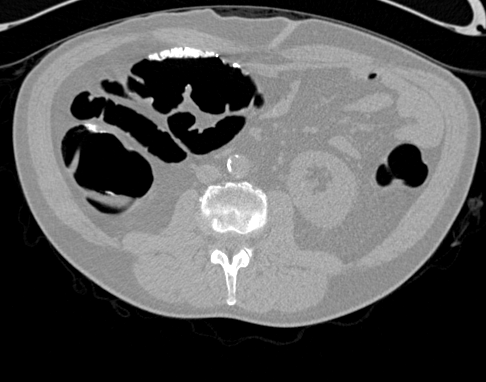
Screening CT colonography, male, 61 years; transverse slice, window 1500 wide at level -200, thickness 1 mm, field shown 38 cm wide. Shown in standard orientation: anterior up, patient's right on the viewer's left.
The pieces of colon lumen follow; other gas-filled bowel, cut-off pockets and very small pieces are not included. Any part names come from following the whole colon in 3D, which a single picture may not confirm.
Pixels: a box is [left, top, right, bottom], an outline [x, y, x, y, ...], a point [x, y].
The fluid lies against the anterior wall of the bowel, so the patient is prone.
Level: about 5 cm above the top of the iliac crests. 4 separate pieces of colon lumen.
1. Ascending colon, on the patient's right: outline [88, 124, 113, 135, 127, 151, 136, 152, 148, 163, 152, 180, 142, 195, 133, 197, 108, 189, 102, 193, 77, 182, 74, 175, 80, 147, 66, 165, 62, 141, 70, 129, 81, 125, 84, 127, 76, 131, 87, 131]; 3.9 cm wide; under 5% fluid, contrast-tagged, about 450 HU, up to 8 mm deep, fluid at [87, 124, 105, 133].
2. Ascending colon, on the patient's right: [87, 199, 118, 212]; 0.5 cm wide; no fluid.
3. Transverse colon, on the patient's right: [128, 47, 255, 113]; 3.5 cm wide; fluid fills about 10%, tagged (640 HU), up to 12 mm deep, fluid at [148, 47, 217, 61].
4. Descending colon, on the patient's left: [377, 144, 427, 186]; 2.5 cm wide; no fluid.
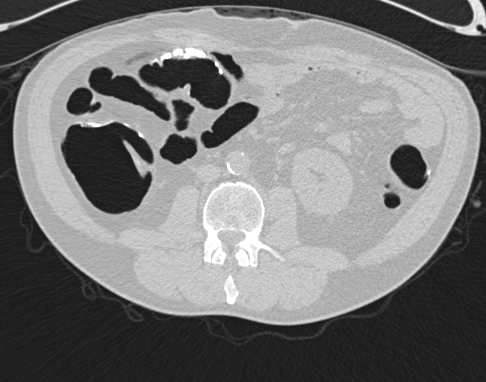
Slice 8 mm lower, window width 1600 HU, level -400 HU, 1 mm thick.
The open lumen of the colon shows in 4 places.
1. Cecum-ascending junction, on the patient's right: [62, 122, 152, 213]; 4.6 cm wide; under 5% fluid, tagged bright, near 410 HU, up to 5 mm deep, fluid at [84, 122, 103, 127].
2. Transverse colon, on the patient's right: outline [184, 48, 202, 51, 213, 62, 218, 74, 228, 82, 229, 93, 223, 105, 218, 108, 205, 106, 191, 95, 189, 82, 167, 90, 141, 77, 140, 70, 145, 65, 152, 66, 153, 60]; 2.8 cm wide; about 15% fluid, contrast-tagged, about 750 HU, fluid at [152, 48, 208, 64].
3. Descending colon, on the patient's left: [385, 194, 399, 207]; 1.0 cm wide; gas-filled, no fluid.
4. Descending colon, on the patient's left: [391, 145, 426, 188]; 2.4 cm wide; no fluid.
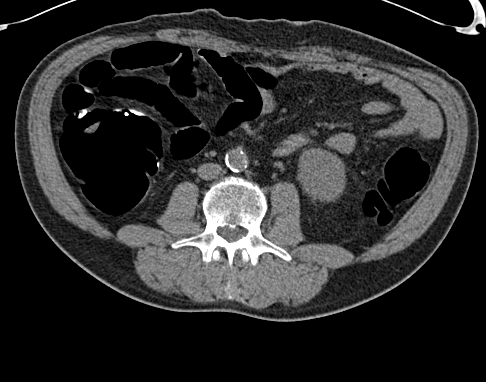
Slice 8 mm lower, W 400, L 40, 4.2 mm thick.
Colon lumen: 4 pieces.
1. Cecum near the ascending colon, on the patient's right: outline [115, 113, 115, 117, 132, 115, 151, 121, 158, 130, 159, 151, 135, 136, 156, 168, 151, 173, 142, 165, 147, 181, 143, 194, 129, 208, 109, 212, 84, 192, 83, 186, 100, 188, 73, 169, 62, 151, 61, 138, 65, 134, 86, 140]; 4.8 cm wide; gas, with bright residue at its wall.
2. Cecum, on the patient's right: outline [98, 111, 104, 112, 107, 116, 100, 117, 83, 126, 74, 125, 71, 128, 65, 126, 67, 120, 71, 116, 72, 117, 70, 118, 70, 122, 82, 120, 87, 115]; 0.7 cm wide; gas, with bright residue at its wall.
3. Descending colon, on the patient's left: outline [373, 193, 376, 193, 381, 200, 383, 204, 383, 210, 390, 215, 390, 218, 385, 223, 381, 223, 379, 221, 379, 217, 382, 210, 368, 196]; 0.8 cm wide; no fluid.
4. Descending colon, on the patient's left: [386, 149, 428, 197]; 3.0 cm wide; gas only.